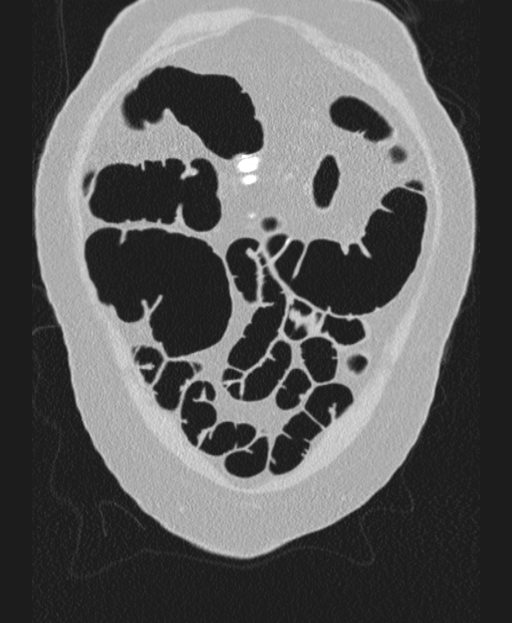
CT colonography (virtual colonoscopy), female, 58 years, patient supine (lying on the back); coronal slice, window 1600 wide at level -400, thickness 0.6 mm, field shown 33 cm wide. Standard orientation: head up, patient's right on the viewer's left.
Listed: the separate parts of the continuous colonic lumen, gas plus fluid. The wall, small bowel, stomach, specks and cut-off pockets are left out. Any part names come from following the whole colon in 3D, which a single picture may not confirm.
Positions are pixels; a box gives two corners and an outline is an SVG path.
Colon lumen: 7 pieces.
| Part | Side | Place | Width | Content |
| --- | --- | --- | --- | --- |
| loop of colon | on the patient's right | x1=85 y1=228 x2=230 y2=356 | 4.5 cm | filled with gas |
| loop of colon | on the patient's right | x1=90 y1=159 x2=220 y2=230 | 3.6 cm | no fluid |
| loop of colon | on the patient's right | outline M166 67L234 79L240 92L249 97L253 119L260 125L262 142L258 150L236 152L229 158L220 156L205 145L198 133L182 124L168 106L155 121L143 119L141 127L131 125L124 109L126 97L154 70Z | 4.0 cm | filled with gas |
| loop of colon | near the midline | x1=238 y1=155 x2=257 y2=172 | 0.9 cm | fluid for the most part |
| loop of colon | near the midline | x1=268 y1=236 x2=285 y2=254 | 0.8 cm | filled with gas |
| loop of colon | on the patient's left | outline M397 188L421 195L425 212L414 267L391 299L361 314H337L330 305L322 309L297 294L280 277L275 263L293 241L300 242L302 249L292 279L299 273L309 244L318 239L338 243L344 255L349 253L351 244H356L370 259L372 255L362 241L366 227L377 210L393 211L382 200Z | 3.7 cm | no fluid |
| loop of colon | on the patient's left | outline M340 97H350L351 99L352 97L370 107L386 123L389 130L387 135L377 140L373 138L371 140L364 136L366 129L354 131L336 124L332 119L331 106Z | 2.0 cm | gas-filled, no fluid |